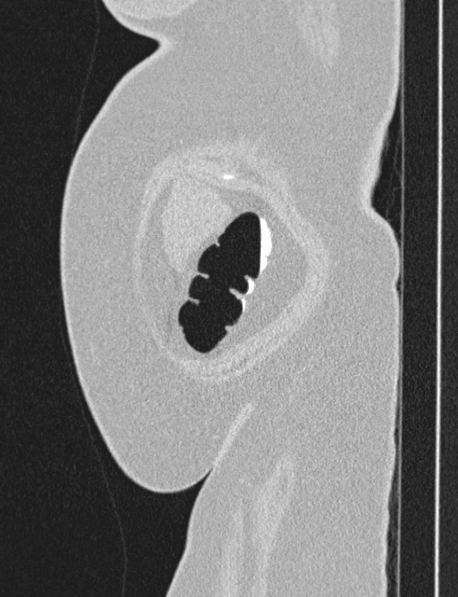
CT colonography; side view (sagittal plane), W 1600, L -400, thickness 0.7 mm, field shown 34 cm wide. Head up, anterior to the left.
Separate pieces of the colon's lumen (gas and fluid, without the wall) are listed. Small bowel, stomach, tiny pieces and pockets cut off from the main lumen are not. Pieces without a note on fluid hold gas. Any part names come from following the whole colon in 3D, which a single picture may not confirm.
Positions are pixels; a box gives two corners and an outline is an SVG path.
Patient supine (lying on the back): fluid settles along the back wall.
The plane lies 16 cm left of the midline. The open lumen of the colon shows in one place.
1. Loop of colon: outline M248 212L262 219L267 227L271 247L265 256L266 264L255 277L243 276L247 283L244 292L228 288L241 305L240 313L231 324L224 325L225 333L214 346L200 351L187 341L179 320L180 310L188 301L196 306L200 303L189 291L195 277L210 276L198 268L202 254L213 245L219 247V238L226 228Z; 3.5 cm wide; about 5% fluid, tagged (850 HU), up to 10 mm deep, fluid at x1=258 y1=219 x2=271 y2=273.